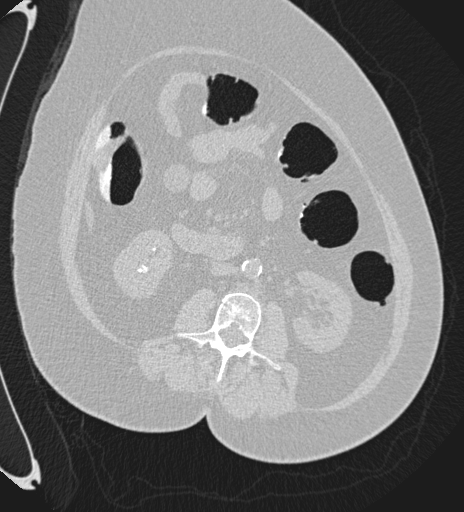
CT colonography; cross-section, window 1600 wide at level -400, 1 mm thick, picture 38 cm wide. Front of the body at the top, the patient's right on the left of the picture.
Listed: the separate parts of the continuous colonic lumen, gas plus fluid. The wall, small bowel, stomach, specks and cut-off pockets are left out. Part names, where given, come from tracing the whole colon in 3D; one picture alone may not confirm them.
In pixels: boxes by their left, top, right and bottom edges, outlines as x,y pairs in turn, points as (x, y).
The fluid lies against the right wall of the bowel, so the patient is in right lateral decubitus (on the right side).
Height: about 5 cm above the top of the iliac crests. Colon lumen: 6 pieces.
1. Upper cecum or lowest ascending colon, on the patient's right: outline (113,121,121,123,123,126,122,132,116,136,112,136,103,145,99,146,96,149,96,142,100,134,109,125,109,123); 1.1 cm wide; 60% of it is fluid, tagged (280 HU), fluid at (l=95, t=123, r=112, b=149).
2. Upper cecum or lowest ascending colon, on the patient's right: (l=100, t=139, r=140, b=204); 2.9 cm wide; 20% of it is fluid, contrast-tagged, about 360 HU, up to 11 mm deep, fluid at (l=100, t=162, r=112, b=203).
3. Transverse colon, near the midline: (l=207, t=74, r=257, b=124); 2.9 cm wide; gas-filled; some tagged residue lies along the wall.
4. Transverse colon, on the patient's left: (l=280, t=123, r=336, b=177); 3.7 cm wide; filled with gas.
5. Transverse colon, on the patient's left: (l=301, t=191, r=357, b=247); 3.9 cm wide; no fluid.
6. Descending colon, on the patient's left: (l=351, t=251, r=393, b=304); 3.2 cm wide; no fluid.
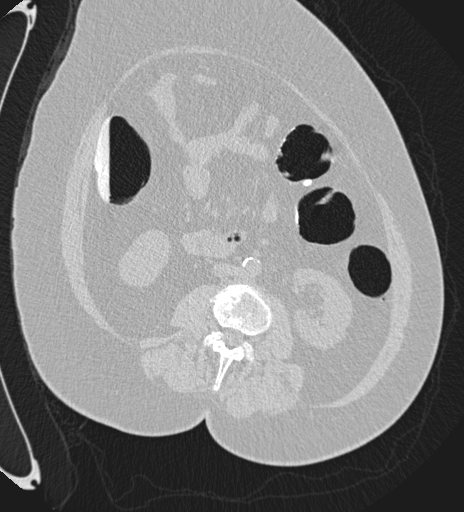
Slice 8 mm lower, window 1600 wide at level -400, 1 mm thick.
Colon lumen: 4 pieces.
1. Cecum, on the patient's right: (l=94, t=116, r=150, b=203); 4.4 cm wide; about 25% fluid, tagged (330 HU), up to 14 mm deep, fluid at (l=94, t=118, r=110, b=200).
2. Transverse colon, on the patient's left: (l=277, t=125, r=329, b=180); 3.0 cm wide; gas, with bright residue at its wall.
3. Transverse colon, on the patient's left: (l=298, t=188, r=354, b=243); 3.2 cm wide; gas, with bright residue at its wall.
4. Descending colon, on the patient's left: (l=348, t=246, r=390, b=296); 3.2 cm wide; gas-filled, no fluid.
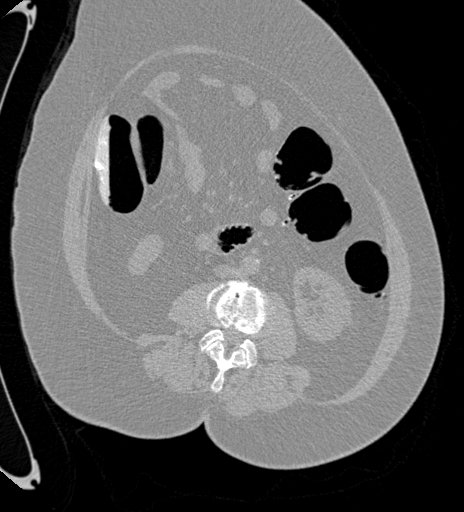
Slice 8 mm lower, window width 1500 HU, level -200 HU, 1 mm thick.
5 separate pieces of colon lumen.
1. Cecum, on the patient's right: (l=94, t=115, r=142, b=212); 3.3 cm wide; about 30% fluid, tagged bright, near 310 HU, up to 15 mm deep, fluid at (l=94, t=117, r=111, b=206).
2. Cecum, on the patient's right: (l=138, t=116, r=162, b=183); 1.8 cm wide; no fluid.
3. Transverse colon, on the patient's left: (l=274, t=127, r=331, b=189); 3.4 cm wide; gas-filled, no fluid.
4. Transverse colon, on the patient's left: (l=289, t=184, r=350, b=241); 4.0 cm wide; gas-filled, no fluid.
5. Descending colon, on the patient's left: (l=346, t=241, r=387, b=292); 3.2 cm wide; gas only.